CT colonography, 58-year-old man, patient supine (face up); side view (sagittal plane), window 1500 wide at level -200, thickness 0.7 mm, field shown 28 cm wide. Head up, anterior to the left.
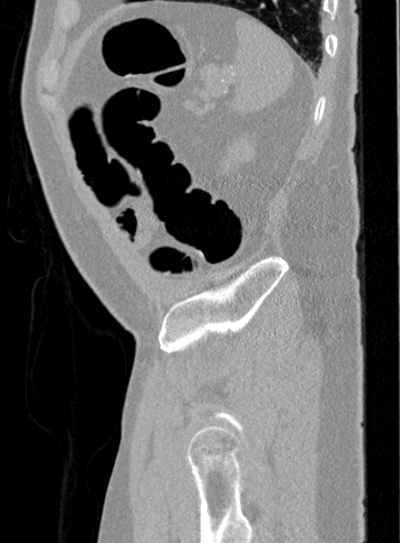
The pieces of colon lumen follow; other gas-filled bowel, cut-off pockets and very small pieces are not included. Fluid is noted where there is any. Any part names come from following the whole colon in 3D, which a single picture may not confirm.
Pixels: a box is [left, top, right, bottom], an outline [x, y, x, y, ...], a point [x, y].
The plane lies 10 cm left of the midline. The open lumen of the colon shows in 5 places.
Transverse colon at outline [80, 108, 91, 113, 106, 162, 110, 164, 112, 159, 117, 160, 127, 174, 128, 181, 139, 190, 138, 194, 125, 193, 114, 204, 107, 205, 99, 200, 92, 186, 86, 182, 85, 175, 78, 166, 69, 127, 70, 119]: 2.6 cm wide. Left colic (splenic) flexure at [103, 19, 184, 75]: 3.8 cm wide. Descending colon at outline [131, 88, 137, 89, 138, 96, 143, 90, 158, 99, 156, 115, 136, 122, 152, 128, 151, 144, 160, 141, 168, 147, 173, 156, 172, 166, 180, 164, 186, 169, 190, 182, 184, 192, 189, 194, 197, 188, 209, 194, 211, 204, 223, 201, 238, 219, 240, 240, 228, 257, 209, 262, 201, 249, 172, 235, 154, 211, 154, 200, 140, 168, 110, 145, 103, 125, 105, 104, 116, 93]: 3.5 cm wide. Descending colon at [150, 248, 191, 272]: 1.6 cm wide. Descending colon near the left colic (splenic) flexure at outline [182, 68, 184, 70, 182, 78, 175, 84, 166, 85, 155, 80, 156, 77, 159, 75, 178, 71]: 0.9 cm wide.